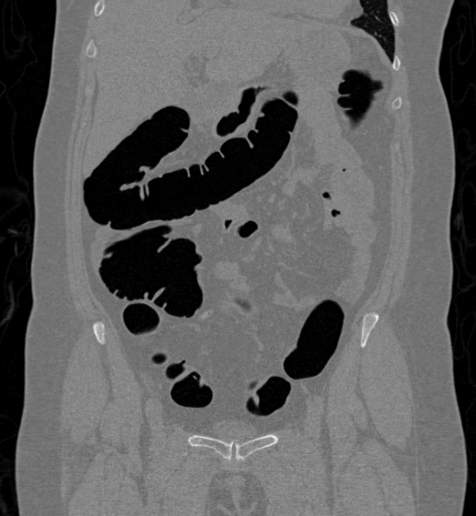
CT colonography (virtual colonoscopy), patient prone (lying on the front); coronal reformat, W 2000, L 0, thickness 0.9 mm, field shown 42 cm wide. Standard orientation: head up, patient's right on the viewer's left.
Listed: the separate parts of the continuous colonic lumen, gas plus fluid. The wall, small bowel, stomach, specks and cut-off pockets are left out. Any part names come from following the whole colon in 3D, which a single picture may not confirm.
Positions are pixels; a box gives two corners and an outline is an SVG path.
9 separate pieces of colon lumen.
1. Transverse colon, across the midline: outline M276 99L296 111L294 125L273 166L246 186L182 217L126 228L91 217L86 179L161 109L185 112L188 127L179 128L187 135L154 166H139L144 173L139 180L118 187L137 186L142 201L154 178L181 169L190 177L194 165L202 176V166L208 172L207 158L215 152L223 158L221 147L232 138H244L252 148L248 134L259 131L262 108Z; 3.9 cm wide; no fluid.
2. Cecum, on the patient's right: x1=100 y1=226 x2=201 y2=317; 4.8 cm wide; a trace of fluid.
3. Sigmoid colon, on the patient's right: x1=124 y1=304 x2=158 y2=332; 2.4 cm wide; filled with gas.
4. Sigmoid colon, on the patient's right: x1=167 y1=360 x2=184 y2=378; 1.0 cm wide; filled with gas.
5. Sigmoid colon, on the patient's right: outline M192 372H195L199 376L197 380L198 386L200 388L203 386L208 387L211 391V398L204 406H186L178 403L172 398L171 391L174 385L185 379Z; 2.3 cm wide; no fluid.
6. Sigmoid colon, near the midline: outline M272 377L284 379L289 383L288 393L281 406L268 414H259L248 409L247 405L249 400H252L256 408L259 407L260 398L257 391Z; 2.3 cm wide; gas only.
7. Transverse colon, on the patient's left: x1=284 y1=93 x2=296 y2=104; 0.7 cm wide; filled with gas.
8. Sigmoid colon near the descending colon, on the patient's left: outline M327 300L334 302L343 316L335 348L316 374L293 378L284 368L285 359L298 347L301 331L310 314Z; 3.3 cm wide; gas only.
9. Descending colon running into the splenic flexure, on the patient's left: outline M349 71H355L368 77L373 83H378L380 87L371 92V98L365 111L356 120L346 112L352 108L350 106L340 105L338 102L340 97L350 95L349 93L341 94L339 92L340 84L345 81L344 76Z; 2.2 cm wide; filled with gas.